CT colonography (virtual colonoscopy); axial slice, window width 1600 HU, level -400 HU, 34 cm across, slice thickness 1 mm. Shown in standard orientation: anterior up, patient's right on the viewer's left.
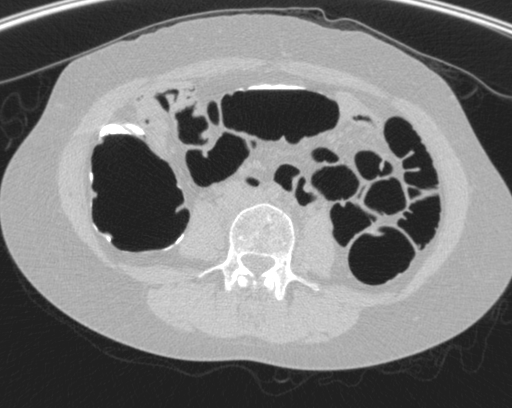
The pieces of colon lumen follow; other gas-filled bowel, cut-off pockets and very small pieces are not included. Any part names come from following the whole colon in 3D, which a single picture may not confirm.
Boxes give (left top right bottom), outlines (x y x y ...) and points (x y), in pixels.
Patient prone (face down): fluid settles along the anterior wall.
The slice lies about 1 cm above the top of the iliac crests. Colon lumen: 4 pieces.
1. Cecum near the ascending colon, on the patient's right: (92 124 188 250); 5.2 cm wide; about 5% fluid, contrast-tagged, about 1050 HU, up to 10 mm deep, fluid at (100 124 143 139).
2. Transverse colon, on the patient's right: (208 103 217 122); 0.6 cm wide; gas only.
3. Transverse colon, near the midline: (222 85 337 142); 3.5 cm wide; fluid fills about 5%, contrast-tagged, about 500 HU, up to 5 mm deep, fluid at (240 85 304 92).
4. Descending colon near the sigmoid colon, on the patient's left: (349 228 413 284); 3.1 cm wide; no fluid.